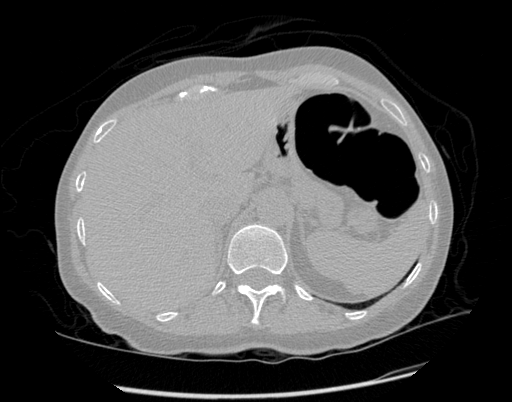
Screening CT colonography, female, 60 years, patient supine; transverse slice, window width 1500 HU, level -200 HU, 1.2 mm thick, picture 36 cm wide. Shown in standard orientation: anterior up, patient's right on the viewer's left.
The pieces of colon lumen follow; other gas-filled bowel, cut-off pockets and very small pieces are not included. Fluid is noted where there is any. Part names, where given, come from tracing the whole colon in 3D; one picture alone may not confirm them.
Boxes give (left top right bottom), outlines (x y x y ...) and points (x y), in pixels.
Level: about 14 cm above the iliac crests. The open lumen of the colon shows in one place.
1. Left colic (splenic) flexure running into the transverse colon, on the patient's left: outline (327 94 340 94 351 103 357 102 369 117 364 125 354 126 354 114 347 126 331 123 327 131 341 133 337 145 348 133 374 129 378 136 396 136 408 148 418 191 414 201 397 216 384 216 377 209 377 199 365 200 351 186 318 176 301 160 295 138 297 111 309 98); 4.5 cm wide.
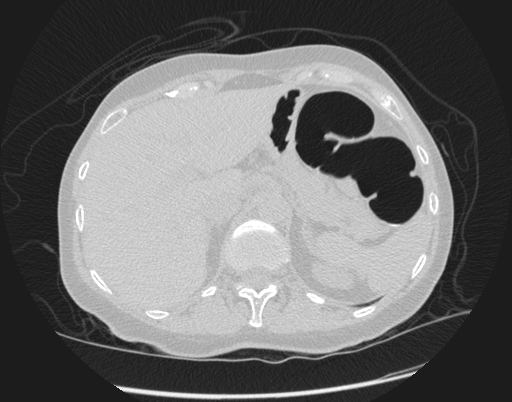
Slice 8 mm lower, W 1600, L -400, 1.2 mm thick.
Colon lumen: one piece.
1. Left colic (splenic) flexure running into the transverse colon, on the patient's left: outline (329 92 357 98 373 116 371 128 358 136 327 131 322 139 336 142 332 154 342 145 376 138 397 139 410 151 414 166 408 175 419 178 422 196 419 206 406 220 391 226 370 206 370 201 377 197 376 191 366 196 350 173 337 176 325 172 321 164 313 166 300 156 296 149 299 115 312 96); 3.9 cm wide.
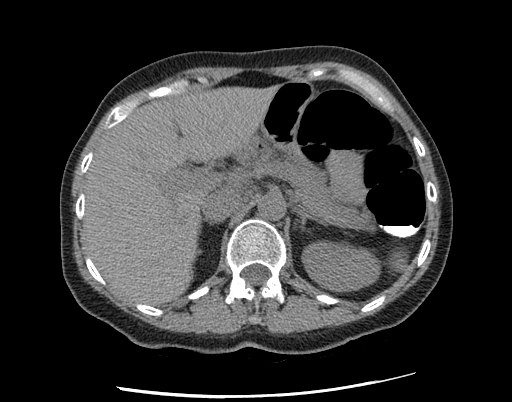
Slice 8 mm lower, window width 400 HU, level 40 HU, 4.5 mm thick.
Colon lumen: 3 pieces.
1. Transverse colon, on the patient's left: (300 91 388 147); 3.6 cm wide.
2. Left colic (splenic) flexure running into the transverse colon, on the patient's left: (305 146 324 157); 0.8 cm wide.
3. Descending colon running into the left colic (splenic) flexure, on the patient's left: (366 148 423 235); 3.5 cm wide; 10% of it is fluid, contrast-tagged, about 820 HU, up to 8 mm deep, fluid at (381 224 417 235).